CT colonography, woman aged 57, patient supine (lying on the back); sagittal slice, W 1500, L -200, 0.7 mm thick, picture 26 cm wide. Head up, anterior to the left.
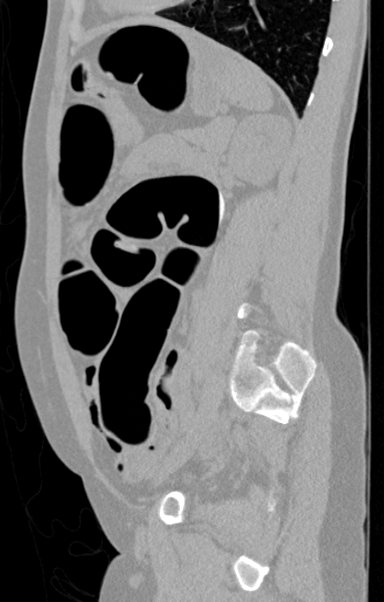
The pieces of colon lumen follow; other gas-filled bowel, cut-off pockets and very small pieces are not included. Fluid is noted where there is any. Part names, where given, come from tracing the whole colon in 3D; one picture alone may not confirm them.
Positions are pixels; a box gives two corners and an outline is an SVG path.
The plane lies 4 cm left of the midline. 8 separate pieces of colon lumen.
1. Transverse colon: x1=59 y1=105 x2=112 y2=204; 3.5 cm wide.
2. Transverse colon: x1=59 y1=271 x2=117 y2=354; 3.8 cm wide.
3. Transverse colon: x1=63 y1=261 x2=81 y2=273; 0.7 cm wide.
4. Sigmoid colon: outline M101 230L114 234L118 238L112 242V245L122 251L138 254L140 249H149L154 254V264L142 279L135 284L123 286L109 279L101 270L91 253L95 235Z; 2.3 cm wide.
5. Left colic (splenic) flexure: x1=99 y1=26 x2=187 y2=110; 3.5 cm wide.
6. Sigmoid colon: outline M157 279L176 288L178 299L146 379L143 403L150 417L147 434L143 441L129 443L104 423L99 371L129 301L139 289Z; 3.3 cm wide.
7. Sigmoid colon: x1=107 y1=176 x2=218 y2=245; 3.0 cm wide; gas-filled; some tagged residue lies along the wall.
8. Sigmoid colon: x1=162 y1=248 x2=197 y2=284; 2.0 cm wide.